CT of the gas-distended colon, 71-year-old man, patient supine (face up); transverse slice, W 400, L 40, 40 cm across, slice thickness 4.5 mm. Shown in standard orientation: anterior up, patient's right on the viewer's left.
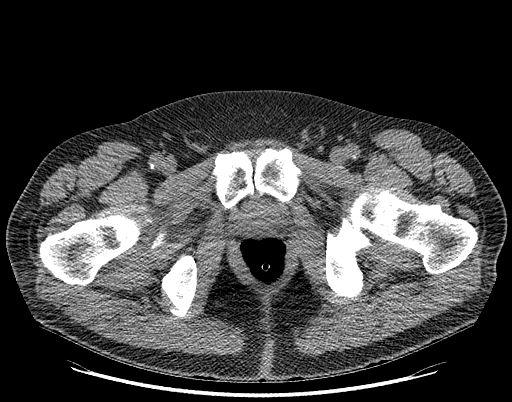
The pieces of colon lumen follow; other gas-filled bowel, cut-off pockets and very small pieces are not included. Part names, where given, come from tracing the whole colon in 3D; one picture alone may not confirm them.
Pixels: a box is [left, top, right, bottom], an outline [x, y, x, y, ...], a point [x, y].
The slice lies about 19 cm below the iliac crests. One piece of colon lumen.
1. Rectum, near the midline: outline [247, 241, 256, 245, 262, 245, 262, 242, 264, 244, 267, 241, 280, 243, 283, 248, 282, 254, 278, 259, 280, 261, 279, 266, 267, 275, 258, 274, 245, 258, 245, 252, 242, 249, 242, 245]; 2.3 cm wide; filled with gas.
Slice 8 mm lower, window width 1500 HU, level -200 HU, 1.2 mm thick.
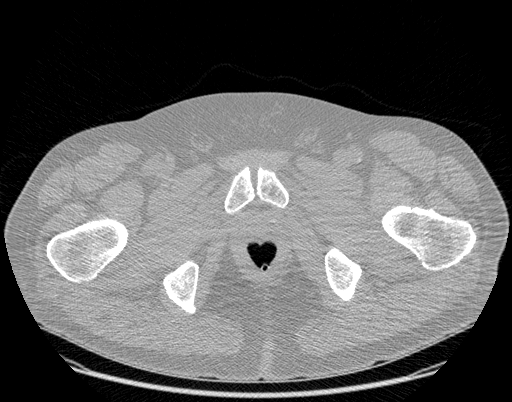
Colon lumen: one piece.
1. Rectum, near the midline: [248, 243, 275, 266]; 1.3 cm wide; no fluid.